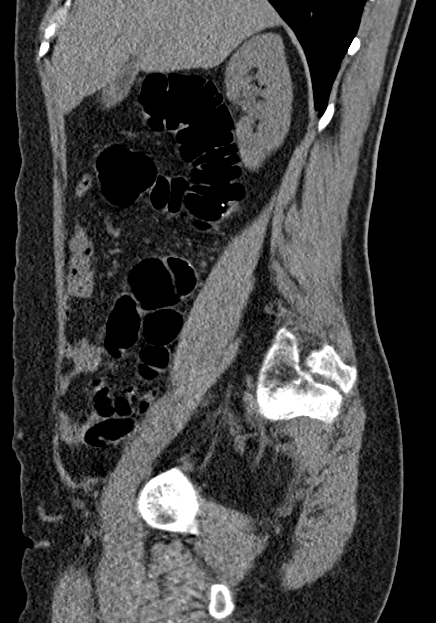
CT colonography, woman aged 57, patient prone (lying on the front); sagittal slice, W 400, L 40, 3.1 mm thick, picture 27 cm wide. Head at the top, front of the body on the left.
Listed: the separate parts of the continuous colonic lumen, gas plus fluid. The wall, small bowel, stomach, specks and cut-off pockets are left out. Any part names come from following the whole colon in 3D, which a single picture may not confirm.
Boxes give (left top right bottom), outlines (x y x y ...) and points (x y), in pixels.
The plane lies 5 cm right of the midline. 5 separate pieces of colon lumen.
1. Transverse colon: (99 150 154 205); 2.6 cm wide; gas only.
2. Cecum: (134 262 173 306); 2.1 cm wide; no fluid.
3. Hepatic flexure: outline (155 74 165 78 165 93 171 89 172 74 198 77 203 81 202 88 211 83 216 91 211 98 221 97 213 109 224 106 231 120 230 128 219 127 216 131 229 133 230 140 213 145 191 159 185 158 182 147 194 139 180 141 178 134 190 128 191 123 179 121 169 127 168 119 162 117 161 127 154 128 151 126 154 115 142 101 144 83); 2.5 cm wide; no fluid.
4. Cecum: (145 311 180 343); 1.8 cm wide; gas-filled, no fluid.
5. Ascending colon near the hepatic flexure: outline (229 146 234 146 234 150 221 155 220 159 236 157 227 167 237 169 238 173 235 177 229 178 226 184 236 185 239 196 222 200 219 203 221 209 215 218 202 218 189 208 188 197 193 194 208 200 206 193 196 191 194 187 211 189 215 185 208 181 193 181 194 170 204 171 206 169 203 166 212 163 209 159 195 162 211 151 218 151); 1.4 cm wide; filled with gas.